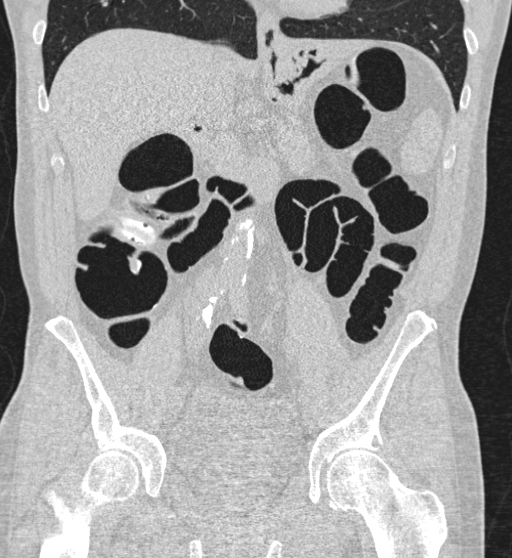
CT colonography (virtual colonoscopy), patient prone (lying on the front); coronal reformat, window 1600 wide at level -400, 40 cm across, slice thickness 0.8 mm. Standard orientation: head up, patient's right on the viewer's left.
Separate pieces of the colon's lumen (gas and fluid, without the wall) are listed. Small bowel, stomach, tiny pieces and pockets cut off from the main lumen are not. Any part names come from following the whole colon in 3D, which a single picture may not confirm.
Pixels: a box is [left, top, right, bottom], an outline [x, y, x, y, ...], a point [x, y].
Colon lumen: 11 pieces.
| Part | Side | Place | Width | Content |
| --- | --- | --- | --- | --- |
| ascending colon | on the patient's right | [76, 231, 166, 317] | 4.3 cm | gas, with bright residue at its wall |
| ascending colon near the cecum | on the patient's right | [109, 318, 148, 347] | 1.9 cm | gas-filled, no fluid |
| right colic (hepatic) flexure | on the patient's right | [119, 134, 192, 190] | 3.9 cm | filled with gas |
| ascending colon near the right colic (hepatic) flexure | on the patient's right | outline [193, 179, 197, 182, 198, 197, 198, 202, 194, 206, 182, 211, 166, 211, 153, 206, 158, 203, 165, 192] | 2.0 cm | no fluid |
| sigmoid colon | near the midline | outline [221, 325, 236, 332, 239, 339, 254, 343, 270, 359, 271, 377, 263, 386, 250, 389, 241, 375, 234, 376, 216, 365, 210, 352, 210, 344, 215, 331] | 2.9 cm | no fluid |
| descending colon | on the patient's left | [314, 84, 369, 147] | 3.7 cm | filled with gas |
| sigmoid-descending junction | on the patient's left | outline [378, 265, 398, 272, 401, 277, 399, 283, 392, 289, 392, 295, 387, 296, 391, 303, 383, 307, 385, 317, 381, 327, 375, 324, 371, 327, 376, 335, 367, 341, 359, 342, 352, 339, 346, 329, 347, 321, 352, 315, 350, 307, 361, 287, 366, 284, 370, 271] | 2.5 cm | gas-filled, no fluid |
| descending colon | on the patient's left | [353, 148, 390, 186] | 2.4 cm | gas-filled, no fluid |
| left colic (splenic) flexure | on the patient's left | [357, 48, 404, 111] | 3.5 cm | filled with gas |
| descending colon | on the patient's left | [369, 176, 427, 232] | 3.3 cm | gas-filled, no fluid |
| descending colon | on the patient's left | outline [390, 244, 397, 244, 403, 247, 410, 247, 414, 250, 415, 255, 405, 265, 407, 266, 406, 269, 403, 269, 406, 266, 405, 265, 385, 257, 381, 254, 381, 249, 386, 245] | 1.4 cm | gas only |